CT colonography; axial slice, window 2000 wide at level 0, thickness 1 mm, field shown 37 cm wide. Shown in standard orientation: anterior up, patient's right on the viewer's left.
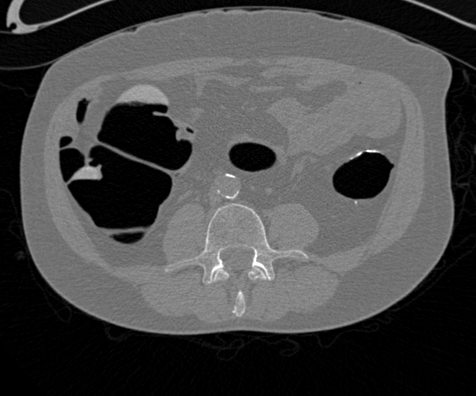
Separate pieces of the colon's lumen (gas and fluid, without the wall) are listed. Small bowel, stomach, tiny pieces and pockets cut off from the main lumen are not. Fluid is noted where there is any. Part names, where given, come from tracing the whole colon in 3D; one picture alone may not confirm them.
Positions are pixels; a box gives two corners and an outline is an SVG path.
The fluid lies against the anterior wall of the bowel, so the patient is prone (lying on the front).
The slice lies about 1 cm above the iliac crests. 5 separate pieces of colon lumen.
1. Loop of colon, on the patient's right: x1=68 y1=146 x2=171 y2=227; 4.9 cm wide; fluid fills about 5%, tagged (300 HU), up to 11 mm deep, fluid at x1=74 y1=167 x2=98 y2=180.
2. Loop of colon, on the patient's right: outline M137 86L155 87L165 95L166 110H153L151 114L168 118L177 128L176 141L190 144V153L178 168L162 166L98 138L105 117L116 106L120 95Z; 3.9 cm wide; fluid fills about 15%, tagged (240 HU), up to 16 mm deep, fluid at x1=116 y1=86 x2=167 y2=106.
3. Loop of colon, on the patient's right: x1=114 y1=233 x2=142 y2=242; 0.7 cm wide.
4. Loop of colon, near the midline: x1=229 y1=143 x2=274 y2=170; 2.1 cm wide.
5. Loop of colon, on the patient's left: x1=333 y1=152 x2=392 y2=198; 3.2 cm wide; gas-filled; some tagged residue lies along the wall.